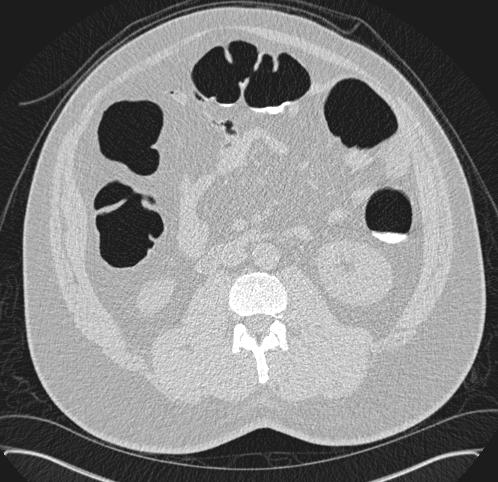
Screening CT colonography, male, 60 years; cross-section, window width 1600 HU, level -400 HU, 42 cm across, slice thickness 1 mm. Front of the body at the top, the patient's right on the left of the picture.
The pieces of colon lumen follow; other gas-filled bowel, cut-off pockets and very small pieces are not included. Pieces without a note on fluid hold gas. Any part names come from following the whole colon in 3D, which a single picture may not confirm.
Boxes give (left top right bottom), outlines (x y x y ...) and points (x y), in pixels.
Position: supine (face up), as the fluid layers on the posterior side.
Level: about 6 cm above the top of the iliac crests. Colon lumen: 5 pieces.
1. Ascending colon, on the patient's right: outline (114 182 139 194 141 206 157 213 162 223 158 236 147 234 153 243 146 249 145 255 133 265 121 267 113 266 101 255 96 218 116 210 127 199 124 197 97 209 94 204 101 189); 4.0 cm wide.
2. Transverse colon, on the patient's right: (98 101 162 174); 4.6 cm wide.
3. Transverse colon, across the midline: outline (236 41 255 47 254 72 264 55 271 57 273 73 279 68 279 55 290 56 307 73 308 88 277 112 254 110 248 104 244 94 249 76 237 82 239 95 233 102 220 102 215 95 206 96 193 80 195 65 215 47 221 47 224 58 232 64 229 46); 3.3 cm wide; about 5% fluid, tagged bright, near 1080 HU, fluid at (252 100 291 112).
4. Sigmoid colon, on the patient's left: (324 79 397 147); 4.7 cm wide.
5. Descending colon, on the patient's left: (366 189 411 241); 3.8 cm wide; fluid fills about 15%, tagged (1100 HU), up to 10 mm deep, fluid at (372 230 405 241).